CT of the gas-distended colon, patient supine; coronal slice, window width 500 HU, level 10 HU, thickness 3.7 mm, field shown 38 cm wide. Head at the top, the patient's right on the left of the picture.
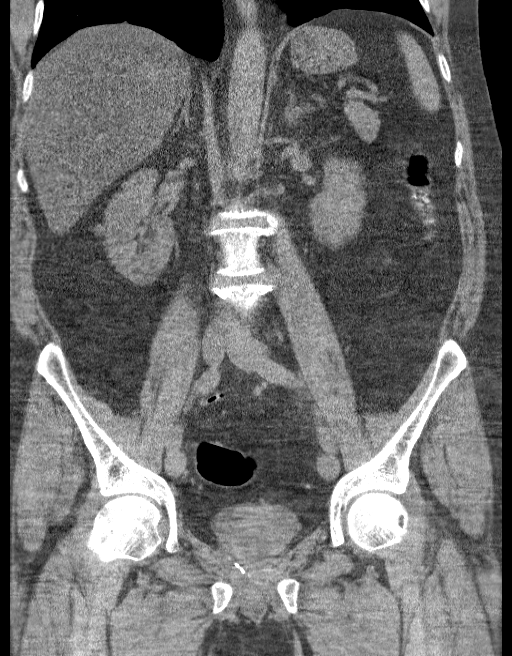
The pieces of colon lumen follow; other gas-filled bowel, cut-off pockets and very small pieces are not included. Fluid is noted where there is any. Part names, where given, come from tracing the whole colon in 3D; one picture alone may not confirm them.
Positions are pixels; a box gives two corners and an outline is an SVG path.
One piece of colon lumen.
Colon, on the patient's right, at x1=198 y1=444 x2=249 y2=484: 2.4 cm wide.